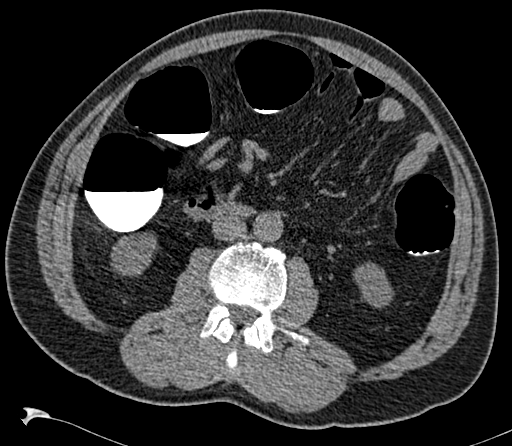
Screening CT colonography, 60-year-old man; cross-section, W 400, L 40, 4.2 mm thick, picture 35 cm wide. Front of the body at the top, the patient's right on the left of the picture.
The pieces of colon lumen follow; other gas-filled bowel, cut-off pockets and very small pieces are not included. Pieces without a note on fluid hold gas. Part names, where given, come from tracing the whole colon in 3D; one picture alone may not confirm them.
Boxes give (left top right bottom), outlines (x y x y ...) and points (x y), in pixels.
Position: supine, as the fluid layers on the back side.
Height: about 6 cm above the iliac crests. Colon lumen: 5 pieces.
1. Ascending colon, on the patient's right: (85 136 160 231); 4.6 cm wide; 45% of it is fluid, tagged bright, near 970 HU, up to 30 mm deep, fluid at (85 188 160 231).
2. Transverse colon, on the patient's right: (127 67 209 145); 4.5 cm wide; 10% of it is fluid, contrast-tagged, about 1080 HU, up to 10 mm deep, fluid at (157 131 205 145).
3. Ascending colon, on the patient's right: (144 144 163 174); 0.7 cm wide.
4. Transverse colon, near the midline: (242 44 312 113); 4.0 cm wide; a little fluid, contrast-tagged, about 660 HU, up to 5 mm deep, fluid at (255 107 277 113).
5. Descending colon, on the patient's left: (396 176 453 254); 3.2 cm wide; under 5% fluid, tagged bright, near 260 HU, up to 3 mm deep, fluid at (414 250 431 254).